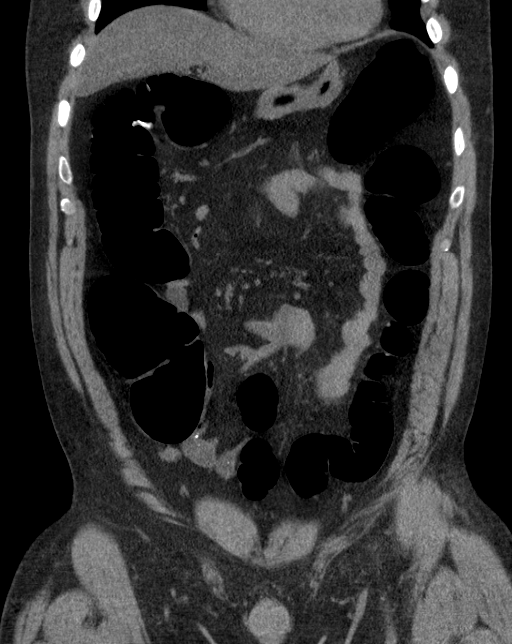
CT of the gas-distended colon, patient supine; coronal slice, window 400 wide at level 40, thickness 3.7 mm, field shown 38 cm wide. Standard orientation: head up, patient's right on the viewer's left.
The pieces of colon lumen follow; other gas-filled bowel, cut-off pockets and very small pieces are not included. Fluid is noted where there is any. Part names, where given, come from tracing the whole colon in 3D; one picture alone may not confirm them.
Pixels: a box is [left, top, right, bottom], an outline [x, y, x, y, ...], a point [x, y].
The open lumen of the colon shows in 12 places.
1. Stretch from the ascending colon to the cecum, on the patient's right: outline [116, 275, 148, 288, 156, 301, 172, 306, 176, 315, 186, 315, 196, 327, 193, 337, 177, 350, 200, 343, 200, 406, 190, 432, 174, 442, 153, 436, 138, 421, 132, 390, 135, 384, 171, 364, 177, 353, 168, 354, 137, 374, 125, 374, 109, 360, 93, 329, 91, 290, 101, 279]; 5.5 cm wide.
2. Transverse colon, on the patient's right: outline [169, 75, 174, 87, 187, 78, 218, 89, 229, 109, 218, 128, 191, 144, 178, 142, 166, 128, 168, 95, 148, 100, 147, 116, 129, 122, 146, 132, 152, 147, 132, 153, 155, 165, 156, 179, 147, 183, 156, 185, 152, 198, 159, 201, 161, 220, 150, 232, 166, 231, 186, 256, 180, 275, 152, 280, 120, 270, 105, 250, 94, 197, 104, 189, 95, 184, 93, 156, 101, 155, 94, 151, 95, 120, 100, 111, 112, 109, 112, 100, 123, 94, 137, 100, 152, 92, 152, 78]; 4.1 cm wide; gas-filled; some tagged residue lies along the wall.
3. Sigmoid colon, near the midline: [238, 377, 276, 428]; 2.8 cm wide.
4. Sigmoid colon, near the midline: [239, 444, 276, 496]; 2.3 cm wide.
5. Sigmoid colon near the descending colon, on the patient's left: outline [367, 385, 375, 386, 380, 399, 360, 401, 383, 405, 391, 423, 389, 442, 380, 463, 362, 479, 345, 479, 332, 473, 331, 456, 326, 452, 325, 467, 321, 464, 314, 467, 324, 480, 321, 487, 310, 492, 297, 490, 288, 474, 287, 462, 300, 439, 308, 436, 341, 439, 352, 454, 358, 453, 355, 446, 362, 443, 353, 437, 358, 425, 352, 421, 352, 413]; 2.5 cm wide.
6. Splenic flexure running into the transverse colon, on the patient's left: outline [403, 42, 427, 64, 431, 80, 428, 99, 418, 114, 361, 157, 339, 158, 331, 143, 338, 110, 382, 51]; 5.0 cm wide.
7. Descending colon, on the patient's left: [368, 178, 380, 191]; 0.6 cm wide.
8. Descending colon, on the patient's left: outline [376, 198, 389, 199, 402, 205, 398, 212, 413, 213, 421, 226, 425, 241, 424, 257, 416, 262, 406, 263, 388, 252, 375, 228, 377, 221, 372, 220, 368, 209, 370, 201]; 3.1 cm wide.
9. Descending colon, on the patient's left: [372, 147, 436, 200]; 3.6 cm wide.
10. Junction of the sigmoid and descending colon, on the patient's left: [373, 357, 391, 371]; 0.9 cm wide.
11. Descending colon, on the patient's left: [384, 328, 408, 354]; 1.6 cm wide.
12. Descending colon, on the patient's left: [385, 272, 426, 323]; 2.9 cm wide.